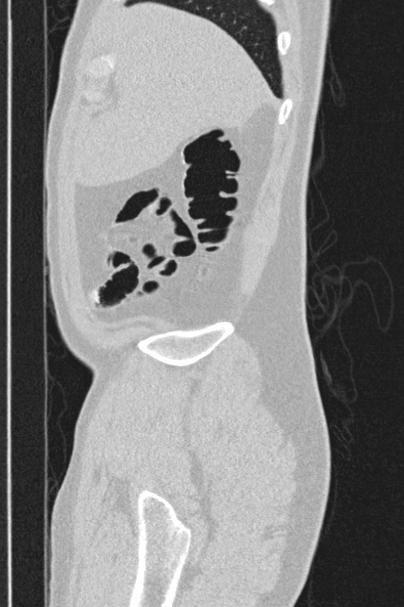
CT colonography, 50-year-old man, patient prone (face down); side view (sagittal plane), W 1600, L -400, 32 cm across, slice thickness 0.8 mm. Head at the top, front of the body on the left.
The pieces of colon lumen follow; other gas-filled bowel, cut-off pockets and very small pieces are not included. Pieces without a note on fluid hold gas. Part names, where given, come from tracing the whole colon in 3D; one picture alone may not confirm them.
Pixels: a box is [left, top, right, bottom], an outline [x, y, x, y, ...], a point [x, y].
The plane lies 13 cm right of the midline. One piece of colon lumen.
Ascending colon near the hepatic flexure at [184, 130, 239, 242]: 3.0 cm wide.